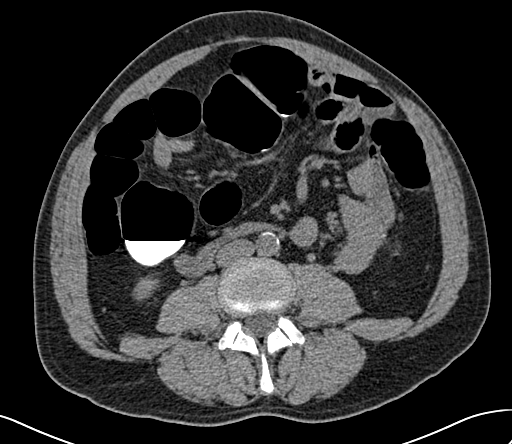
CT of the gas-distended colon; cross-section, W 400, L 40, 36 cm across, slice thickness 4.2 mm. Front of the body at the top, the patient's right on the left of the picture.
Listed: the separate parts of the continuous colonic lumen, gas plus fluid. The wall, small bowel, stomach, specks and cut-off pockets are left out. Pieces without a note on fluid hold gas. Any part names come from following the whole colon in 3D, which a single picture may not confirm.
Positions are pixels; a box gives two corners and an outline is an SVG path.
Patient supine (face up): fluid settles along the posterior wall.
Height: about 3 cm above the top of the iliac crests. The open lumen of the colon shows in 4 places.
1. Ascending colon, on the patient's right: x1=122 y1=183 x2=186 y2=264; 4.2 cm wide; 25% of it is fluid, contrast-tagged, about 1060 HU, up to 19 mm deep, fluid at x1=126 y1=238 x2=183 y2=264.
2. Transverse colon, near the midline: outline M224 77L236 79L276 117L280 125L271 144L246 150L220 137L206 122L205 103L214 86Z; 3.8 cm wide.
3. Transverse colon, near the midline: outline M259 47L288 51L295 60L299 59L304 64V83L291 93L300 97L291 112H281L280 105L260 87L246 65L244 54Z; 3.1 cm wide.
4. Descending colon, on the patient's left: outline M382 121L407 124L411 128L405 131L419 139L420 145L417 149L423 155L421 167L426 169L428 175L427 180L422 184L418 186L404 184L399 178V173L386 159L382 152L386 138L377 141L373 136L375 126Z; 2.4 cm wide.
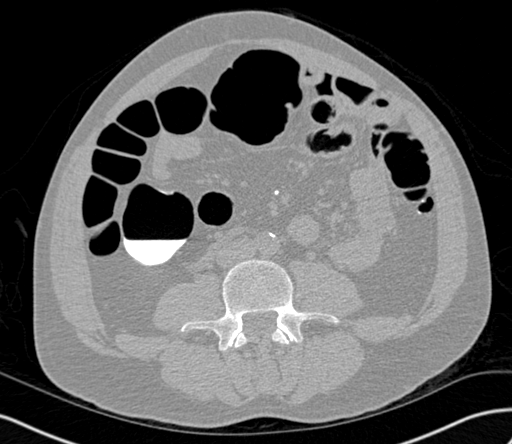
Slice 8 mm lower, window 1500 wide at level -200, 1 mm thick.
The open lumen of the colon shows in 5 places.
1. Ascending colon, on the patient's right: x1=123 y1=184 x2=192 y2=265; 4.5 cm wide; fluid fills about 30%, tagged (1090 HU), up to 20 mm deep, fluid at x1=124 y1=237 x2=184 y2=265.
2. Transverse colon, near the midline: x1=210 y1=50 x2=301 y2=144; 4.8 cm wide.
3. Descending colon, on the patient's left: x1=383 y1=133 x2=429 y2=187; 2.5 cm wide.
4. Descending colon near the sigmoid colon, on the patient's left: x1=405 y1=189 x2=425 y2=199; 0.6 cm wide.
5. Sigmoid-descending junction, on the patient's left: x1=419 y1=197 x2=432 y2=211; 0.6 cm wide.
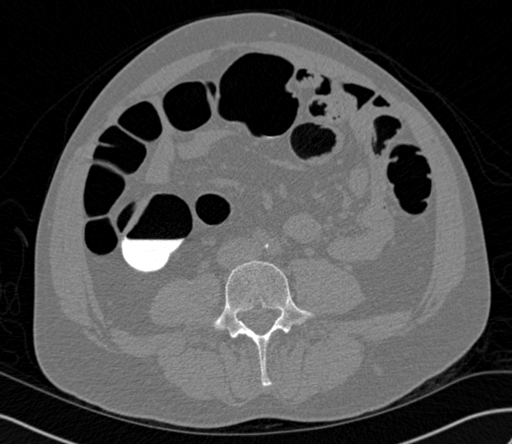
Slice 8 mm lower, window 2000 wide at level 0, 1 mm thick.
Colon lumen: 4 pieces.
1. Ascending colon, on the patient's right: x1=117 y1=204 x2=132 y2=231; 0.7 cm wide.
2. Ascending colon, on the patient's right: x1=125 y1=195 x2=191 y2=271; 3.4 cm wide; fluid fills about 45%, tagged (1090 HU), up to 25 mm deep, fluid at x1=125 y1=237 x2=182 y2=271.
3. Transverse colon, near the midline: x1=219 y1=53 x2=297 y2=135; 4.5 cm wide.
4. Descending colon near the sigmoid colon, on the patient's left: x1=387 y1=145 x2=430 y2=213; 2.4 cm wide.